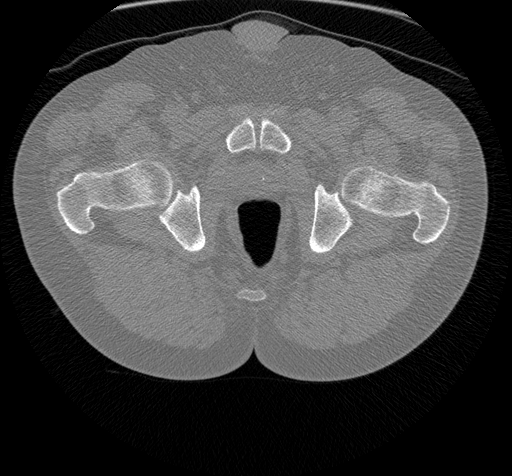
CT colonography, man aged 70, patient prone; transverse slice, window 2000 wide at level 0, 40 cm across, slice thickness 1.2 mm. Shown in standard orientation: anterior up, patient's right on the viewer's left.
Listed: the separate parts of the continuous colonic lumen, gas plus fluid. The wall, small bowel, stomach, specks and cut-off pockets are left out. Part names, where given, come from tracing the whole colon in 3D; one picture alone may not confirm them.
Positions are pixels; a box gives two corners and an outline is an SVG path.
Height: about 16 cm below the top of the iliac crests. The open lumen of the colon shows in one place.
1. Rectum, near the midline: x1=238 y1=201 x2=279 y2=265; 2.9 cm wide; gas only.